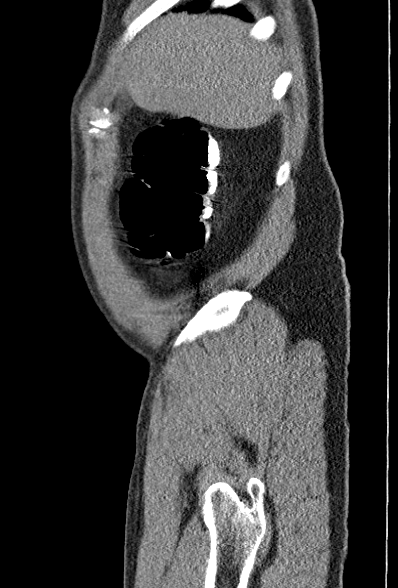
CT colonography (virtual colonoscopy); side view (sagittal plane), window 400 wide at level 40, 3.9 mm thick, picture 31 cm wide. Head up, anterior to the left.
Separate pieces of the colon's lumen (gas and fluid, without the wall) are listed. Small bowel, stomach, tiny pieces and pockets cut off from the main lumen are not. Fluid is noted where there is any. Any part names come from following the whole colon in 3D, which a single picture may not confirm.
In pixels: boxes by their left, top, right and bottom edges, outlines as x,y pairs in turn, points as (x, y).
Position: supine (face up), as the fluid layers on the back side.
The plane lies 14 cm right of the midline. Colon lumen: one piece.
1. Ascending colon: (l=121, t=121, r=218, b=255); 4.4 cm wide; 10% of it is fluid, tagged bright, near 1300 HU, up to 16 mm deep, fluid at (l=198, t=136, r=218, b=192) and (l=196, t=195, r=212, b=241).